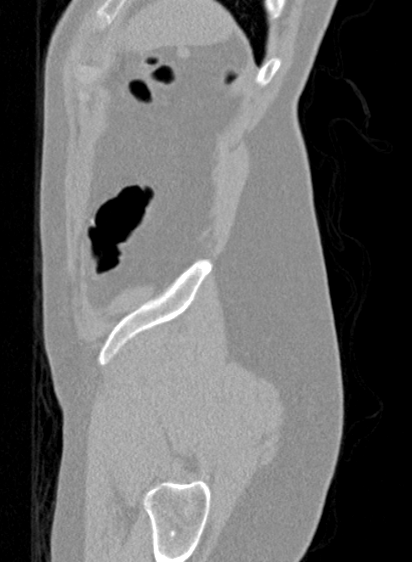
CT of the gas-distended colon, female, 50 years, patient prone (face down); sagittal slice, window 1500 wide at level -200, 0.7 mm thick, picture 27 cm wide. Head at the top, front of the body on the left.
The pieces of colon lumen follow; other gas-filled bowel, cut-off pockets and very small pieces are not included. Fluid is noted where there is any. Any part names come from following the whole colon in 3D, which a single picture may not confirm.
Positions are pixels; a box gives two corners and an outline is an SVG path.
The plane lies 12 cm left of the midline. 3 separate pieces of colon lumen.
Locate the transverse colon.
Outline M131 186H137L142 191L148 189L151 196L139 222L124 240L116 243L117 263L111 268L99 271V258L93 251L89 231L97 225L96 215L103 204Z, 2.5 cm wide.
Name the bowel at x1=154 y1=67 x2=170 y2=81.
Left colic (splenic) flexure, 0.8 cm wide.
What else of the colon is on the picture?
Left colic (splenic) flexure, x1=130 y1=82 x2=149 y2=100, 0.9 cm wide.